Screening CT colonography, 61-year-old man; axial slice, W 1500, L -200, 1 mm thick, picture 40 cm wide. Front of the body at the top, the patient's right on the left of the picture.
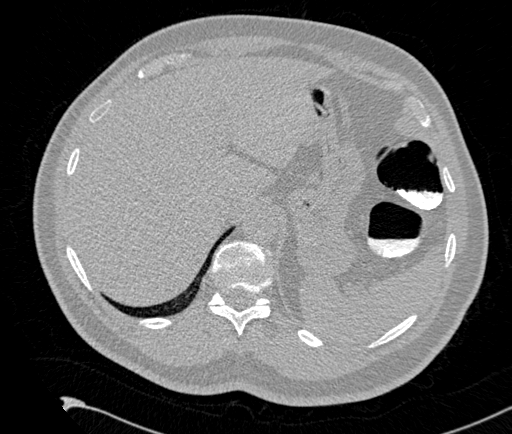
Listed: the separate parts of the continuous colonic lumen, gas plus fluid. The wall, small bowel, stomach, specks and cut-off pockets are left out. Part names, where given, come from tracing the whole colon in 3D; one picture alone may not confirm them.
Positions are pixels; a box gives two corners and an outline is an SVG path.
Patient supine (face up): fluid settles along the back wall.
The slice lies about 16 cm above the iliac crests. Colon lumen: 2 pieces.
| Part | Side | Place | Width | Content |
| --- | --- | --- | --- | --- |
| descending colon | on the patient's left | x1=369 y1=202 x2=420 y2=257 | 3.8 cm | 35% of it is fluid, contrast-tagged, about 510 HU, up to 17 mm deep, fluid at x1=369 y1=236 x2=418 y2=257 |
| transverse colon near the splenic flexure | on the patient's left | outline M413 141H420L429 148L426 158L437 168L442 195L440 202L433 208L425 209L414 205L396 192L392 185L387 186L384 180L383 183L378 176L380 163L390 153L407 147Z | 3.5 cm | 25% of it is fluid, tagged (1540 HU), up to 18 mm deep, fluid at x1=396 y1=187 x2=442 y2=209 |
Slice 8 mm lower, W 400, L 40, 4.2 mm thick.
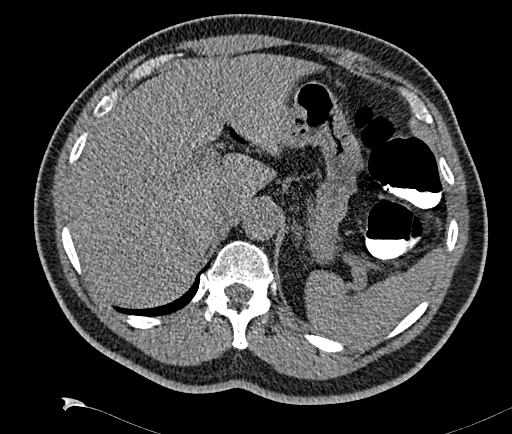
Colon lumen: 3 pieces.
| Part | Side | Place | Width | Content |
| --- | --- | --- | --- | --- |
| transverse colon | on the patient's left | x1=364 y1=121 x2=389 y2=145 | 1.6 cm | filled with gas |
| descending colon | on the patient's left | x1=367 y1=202 x2=407 y2=258 | 3.1 cm | about 35% fluid, contrast-tagged, about 640 HU, up to 18 mm deep, fluid at x1=367 y1=236 x2=406 y2=258 |
| transverse colon | on the patient's left | x1=369 y1=139 x2=440 y2=207 | 3.3 cm | 20% of it is fluid, tagged bright, near 1540 HU, fluid at x1=387 y1=182 x2=440 y2=207 |
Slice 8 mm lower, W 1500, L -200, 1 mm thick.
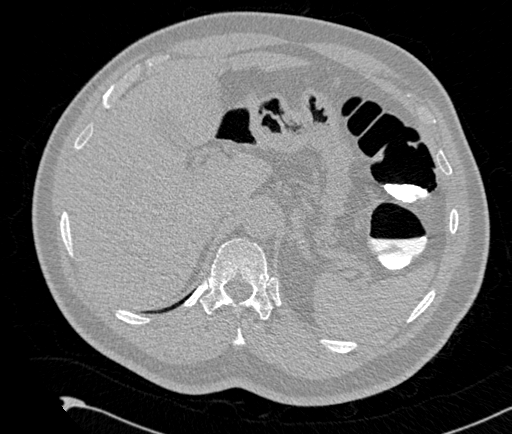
The open lumen of the colon shows in 4 places.
| Part | Side | Place | Width | Content |
| --- | --- | --- | --- | --- |
| transverse colon | on the patient's left | x1=342 y1=97 x2=360 y2=115 | 0.7 cm | gas-filled, no fluid |
| transverse colon | on the patient's left | outline M366 102L375 103L381 110L358 135L353 134L348 127V121L357 110Z | 1.4 cm | no fluid |
| transverse colon | on the patient's left | outline M384 114L395 117L404 127L417 133L418 139L407 140L406 144L417 149L422 143L434 166L430 168L436 185L430 191L427 187L425 196L410 202L393 196L384 187L385 182L378 181L372 174V165L383 160L388 143L371 156L358 143Z | 3.9 cm | 15% of it is fluid, contrast-tagged, about 1770 HU, up to 16 mm deep, fluid at x1=384 y1=182 x2=426 y2=202 |
| descending colon | on the patient's left | x1=370 y1=203 x2=426 y2=269 | 4.1 cm | fluid fills about 50%, tagged (540 HU), up to 28 mm deep, fluid at x1=370 y1=234 x2=426 y2=269 |